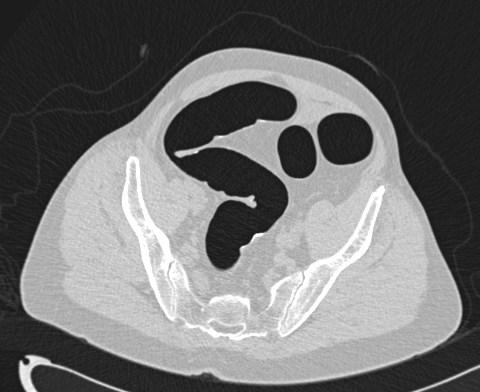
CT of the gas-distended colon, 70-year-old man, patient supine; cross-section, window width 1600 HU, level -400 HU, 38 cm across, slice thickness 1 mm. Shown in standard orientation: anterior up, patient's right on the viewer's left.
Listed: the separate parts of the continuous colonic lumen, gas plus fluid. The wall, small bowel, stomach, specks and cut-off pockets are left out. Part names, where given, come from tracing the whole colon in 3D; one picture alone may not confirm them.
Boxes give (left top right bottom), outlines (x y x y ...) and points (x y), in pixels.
The slice lies about 8 cm below the iliac crests. The open lumen of the colon shows in 3 places.
1. Colonic loop, near the midline: outline (244 82 260 82 288 91 295 99 293 113 281 120 256 118 228 133 215 134 206 143 173 152 178 158 207 148 239 153 278 178 286 190 287 202 282 213 266 230 255 232 238 248 239 254 230 266 221 268 214 265 207 253 209 225 222 203 236 201 254 209 255 196 227 194 187 173 166 152 164 140 171 122 189 104); 3.4 cm wide; gas, with bright residue at its wall.
2. Colonic loop, on the patient's left: (278 126 315 177); 2.8 cm wide; gas-filled, no fluid.
3. Colonic loop, on the patient's left: (318 113 372 163); 3.9 cm wide; gas-filled, no fluid.
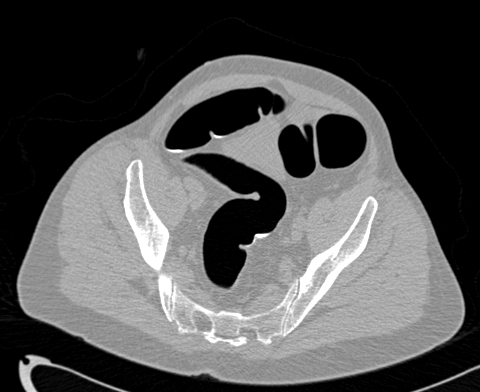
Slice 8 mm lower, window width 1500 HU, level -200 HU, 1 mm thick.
Colon lumen: 4 pieces.
1. Colonic loop, on the patient's right: outline (253 88 263 88 279 96 283 102 282 109 274 113 271 106 265 114 259 105 256 109 259 118 252 123 225 134 216 134 210 129 210 138 198 146 166 146 173 125 191 108 230 91); 3.0 cm wide; gas-filled; some tagged residue lies along the wall.
2. Colonic loop, near the midline: outline (197 154 221 155 242 164 278 184 285 197 283 214 274 227 256 232 249 243 237 245 245 252 245 258 228 286 215 283 205 268 203 247 208 225 227 202 258 201 261 196 256 190 235 191 200 165 186 160); 3.3 cm wide; gas, with bright residue at its wall.
3. Colonic loop, on the patient's left: (279 125 314 177); 2.4 cm wide; filled with gas.
4. Colonic loop, on the patient's left: (317 114 365 167); 3.7 cm wide; no fluid.
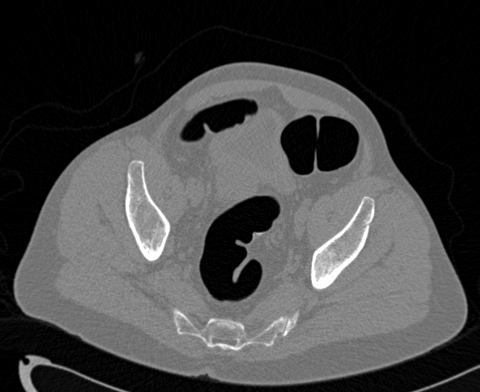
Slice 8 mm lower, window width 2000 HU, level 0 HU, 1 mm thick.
3 separate pieces of colon lumen.
1. Colonic loop, on the patient's right: outline (234 100 253 101 256 109 254 112 245 113 241 122 236 122 217 131 212 130 204 121 202 123 204 131 200 137 190 140 182 137 184 128 198 113); 1.9 cm wide; gas only.
2. Colonic loop, near the midline: outline (263 196 276 202 278 213 267 229 254 230 248 242 234 240 246 253 231 275 231 281 236 283 245 266 255 260 261 270 258 283 244 297 218 299 209 291 200 270 208 231 213 222 231 208); 2.8 cm wide; gas-filled, no fluid.
3. Colonic loop, on the patient's left: (281 116 357 174); 3.1 cm wide; gas-filled, no fluid.